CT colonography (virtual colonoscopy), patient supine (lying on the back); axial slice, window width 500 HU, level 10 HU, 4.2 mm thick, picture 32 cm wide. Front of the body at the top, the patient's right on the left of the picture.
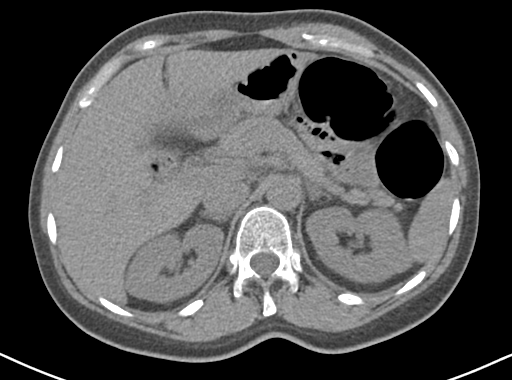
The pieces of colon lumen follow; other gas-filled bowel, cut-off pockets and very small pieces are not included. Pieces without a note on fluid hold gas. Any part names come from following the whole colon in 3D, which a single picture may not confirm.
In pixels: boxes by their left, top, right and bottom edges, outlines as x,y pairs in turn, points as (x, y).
The slice lies about 14 cm above the top of the iliac crests. Colon lumen: 2 pieces.
1. Left colic (splenic) flexure running into the transverse colon, on the patient's left: (l=300, t=58, r=391, b=137); 3.6 cm wide.
2. Descending colon near the left colic (splenic) flexure, on the patient's left: (l=377, t=123, r=442, b=196); 4.0 cm wide.